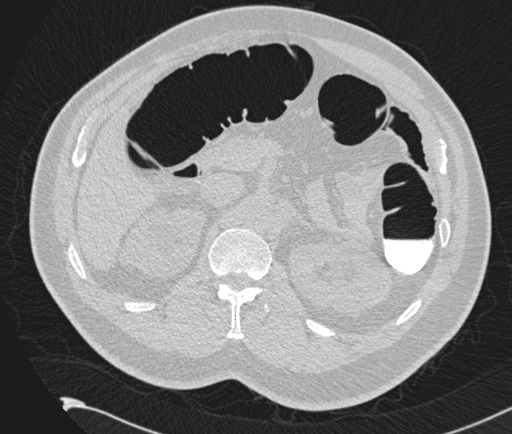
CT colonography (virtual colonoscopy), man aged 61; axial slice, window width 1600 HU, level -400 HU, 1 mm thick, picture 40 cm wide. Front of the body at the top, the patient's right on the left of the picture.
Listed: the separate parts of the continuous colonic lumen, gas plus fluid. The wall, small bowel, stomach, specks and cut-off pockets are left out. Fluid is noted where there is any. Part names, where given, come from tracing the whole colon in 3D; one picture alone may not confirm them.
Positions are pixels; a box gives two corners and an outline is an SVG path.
The fluid lies against the back wall of the bowel, so the patient is supine (lying on the back).
The slice lies about 10 cm above the top of the iliac crests. The open lumen of the colon shows in 4 places.
1. Transverse colon running into the hepatic flexure, across the midline: outline M271 44L283 46L295 60L297 56L290 46L295 45L309 55L312 63L307 83L294 98L282 101L285 109L277 117L251 121L246 118L248 110L244 107L240 121L233 122L228 115L229 124L220 122L219 134L211 139L202 135L204 143L199 149L167 166L127 135L130 120L155 85L179 68L187 66L192 70L193 62L211 54L229 56L241 50L248 58L250 47Z; 5.4 cm wide.
2. Hepatic flexure running into the ascending colon, on the patient's right: x1=128 y1=144 x2=155 y2=167; 0.6 cm wide.
3. Transverse colon, on the patient's left: x1=318 y1=75 x2=385 y2=144; 3.9 cm wide.
4. Descending colon, on the patient's left: x1=382 y1=163 x2=435 y2=273; 3.8 cm wide; about 30% fluid, tagged bright, near 1310 HU, up to 30 mm deep, fluid at x1=384 y1=236 x2=432 y2=273.